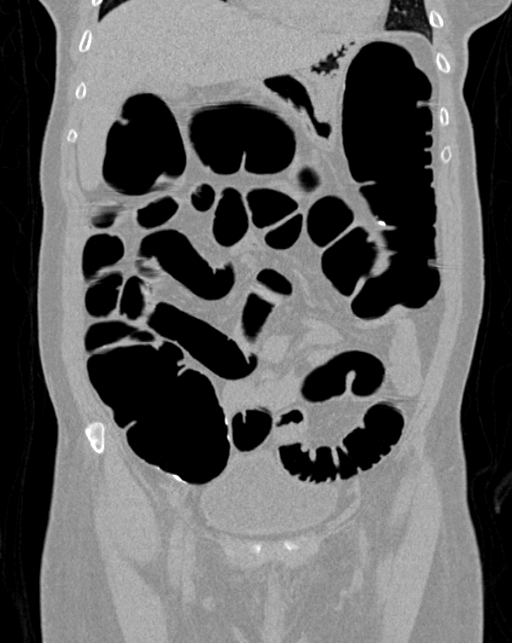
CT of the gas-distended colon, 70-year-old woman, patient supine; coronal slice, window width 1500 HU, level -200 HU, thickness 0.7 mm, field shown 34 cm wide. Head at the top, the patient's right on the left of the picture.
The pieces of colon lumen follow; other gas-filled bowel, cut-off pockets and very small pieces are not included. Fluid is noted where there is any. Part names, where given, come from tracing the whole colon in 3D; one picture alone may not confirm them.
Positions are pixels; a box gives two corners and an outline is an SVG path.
11 separate pieces of colon lumen.
1. Cecum, on the patient's right: outline M112 322H119L130 326L135 329L136 332H147L152 336V339L141 340L136 336L127 334L114 341L103 343L91 350H87L86 335L91 326Z; 1.4 cm wide.
2. Cecum, on the patient's right: outline M165 342L174 344L182 353L175 363L183 365L176 376L192 370L206 377L223 413L229 446L225 466L204 482L187 481L139 456L127 435L137 421L119 426L114 410L90 380L87 365L93 355L132 346H150L158 351Z; 5.8 cm wide; gas, with bright residue at its wall.
3. Hepatic flexure, on the patient's right: x1=103 y1=94 x2=185 y2=194; 4.0 cm wide.
4. Transverse colon near the hepatic flexure, near the midline: x1=190 y1=104 x2=294 y2=173; 3.6 cm wide.
5. Sigmoid colon, near the midline: x1=278 y1=410 x2=302 y2=424; 0.7 cm wide.
6. Sigmoid colon near the descending colon, on the patient's left: outline M375 405L393 407L402 418V426L395 443L388 446L384 455L379 453L378 461L372 462L370 467L362 469L357 466L356 473L347 478H341L337 472L334 479L329 475L316 481L310 480L311 474L300 479V473L292 474L284 466L279 448L299 444L300 451L307 452L313 463L318 448H329L331 461L338 468L337 448L348 455L344 439L355 429L366 427L364 417Z; 2.4 cm wide.
7. Transverse colon, on the patient's left: x1=301 y1=170 x2=316 y2=186; 0.8 cm wide.
8. Sigmoid colon, on the patient's left: outline M347 352L370 354L380 361L383 374L379 385L368 394L354 393L352 384L357 375L354 369H350L345 373L344 389L341 393L322 400L305 397L302 389L306 378L330 360Z; 2.0 cm wide.
9. Transverse colon, on the patient's left: x1=308 y1=197 x2=352 y2=246; 2.5 cm wide.
10. Transverse colon, on the patient's left: outline M357 227L367 233L365 241L373 243L374 246L371 247L375 255L367 275L364 273L359 276L351 293L347 295L341 293L323 271L322 257L327 249Z; 2.8 cm wide.
11. Transverse colon near the splenic flexure, on the patient's left: x1=342 y1=42 x2=439 y2=317; 5.4 cm wide.